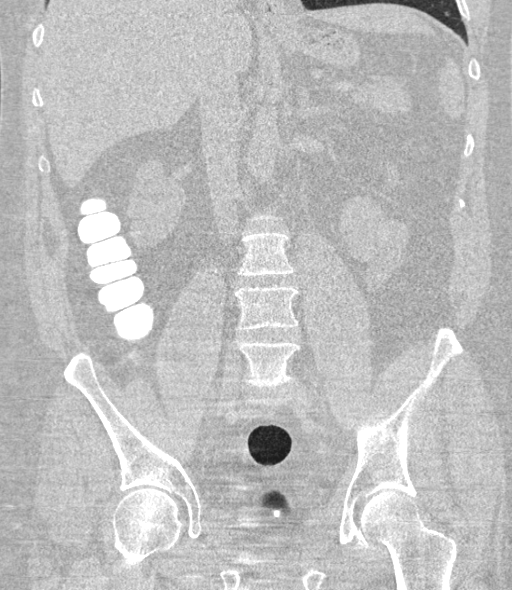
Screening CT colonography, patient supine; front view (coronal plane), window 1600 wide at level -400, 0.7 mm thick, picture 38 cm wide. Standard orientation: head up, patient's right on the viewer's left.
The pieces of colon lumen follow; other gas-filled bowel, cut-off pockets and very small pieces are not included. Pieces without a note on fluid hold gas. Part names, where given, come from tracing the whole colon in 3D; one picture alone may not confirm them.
Pixels: a box is [left, top, right, bottom], an outline [x, y, x, y, ...], a point [x, y].
Colon lumen: 2 pieces.
Ascending colon near the cecum, on the patient's right, at outline [92, 198, 103, 201, 103, 210, 117, 218, 119, 227, 111, 236, 124, 239, 129, 249, 124, 259, 135, 265, 125, 277, 135, 276, 141, 282, 140, 295, 126, 301, 130, 306, 145, 304, 151, 312, 150, 327, 140, 339, 121, 336, 115, 317, 123, 310, 106, 309, 99, 293, 109, 284, 95, 282, 91, 277, 95, 269, 88, 260, 91, 244, 81, 240, 79, 225, 86, 216, 81, 207]: 2.7 cm wide, filled with fluid, tagged (1200 HU). Rectosigmoid region, near the midline, at [248, 426, 290, 464]: 2.8 cm wide.